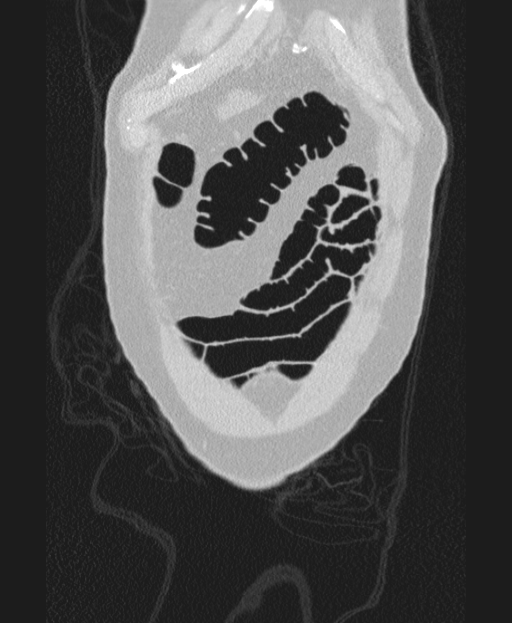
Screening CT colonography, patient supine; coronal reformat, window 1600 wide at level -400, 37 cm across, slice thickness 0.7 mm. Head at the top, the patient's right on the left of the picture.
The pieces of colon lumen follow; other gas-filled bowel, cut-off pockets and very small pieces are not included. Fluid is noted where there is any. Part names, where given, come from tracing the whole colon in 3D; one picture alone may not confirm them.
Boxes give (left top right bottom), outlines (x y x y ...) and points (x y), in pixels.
The open lumen of the colon shows in 3 places.
Transverse colon near the hepatic flexure, on the patient's right, at outline (155 178 176 186 181 190 178 200 171 206 165 206 160 202 154 184): 1.5 cm wide. Transverse colon running into the hepatic flexure, on the patient's right, at (159 143 193 187): 2.4 cm wide. Transverse colon, across the midline, at outline (313 92 340 109 347 122 339 124 343 142 335 145 328 135 331 149 319 156 315 146 312 159 307 144 299 145 305 162 293 163 295 174 284 167 285 187 269 183 278 198 257 200 267 210 260 221 246 218 253 230 247 235 239 229 241 238 221 245 201 245 196 227 214 230 197 220 211 216 197 209 201 200 212 200 201 192 207 172 219 163 232 166 224 158 232 148 247 161 244 143 266 146 256 127 270 122 283 133 274 114 296 98 306 107 304 96): 3.5 cm wide.